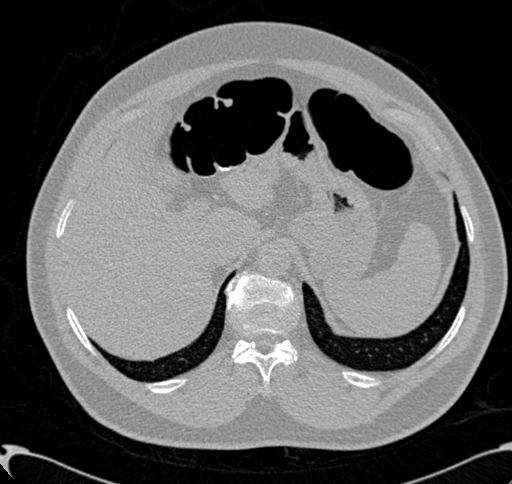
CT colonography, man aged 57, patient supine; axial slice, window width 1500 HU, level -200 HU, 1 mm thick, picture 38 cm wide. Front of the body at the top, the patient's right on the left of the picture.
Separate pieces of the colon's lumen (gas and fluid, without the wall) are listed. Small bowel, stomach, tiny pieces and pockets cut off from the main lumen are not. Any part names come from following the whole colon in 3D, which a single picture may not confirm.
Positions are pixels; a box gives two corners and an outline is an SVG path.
The slice lies about 14 cm above the top of the iliac crests. The open lumen of the colon shows in 2 places.
| Part | Side | Place | Width | Content |
| --- | --- | --- | --- | --- |
| colon | near the midline | outline M265 78L280 79L289 86L291 106L285 112L276 111L284 120L283 128L264 151L253 154L245 150V158L234 165L222 166L214 160V171L210 174L196 172L187 154V171L176 165L171 156V137L178 123L186 132L192 129L184 120L191 105L210 97L215 110L219 101L228 108L234 101L218 96L222 86Z | 4.0 cm | gas-filled; some tagged residue lies along the wall |
| colon | on the patient's left | outline M321 89L353 98L376 123L401 140L411 164L410 176L404 183L384 189L364 181L351 168L344 171L336 167L309 108L311 96Z | 4.2 cm | filled with gas |